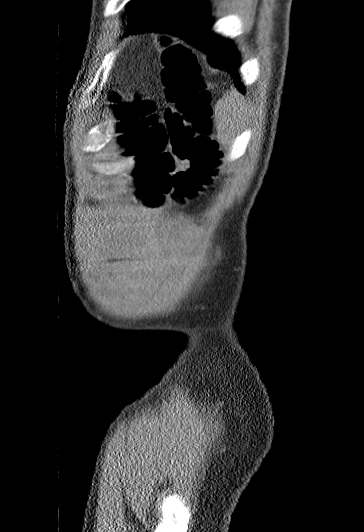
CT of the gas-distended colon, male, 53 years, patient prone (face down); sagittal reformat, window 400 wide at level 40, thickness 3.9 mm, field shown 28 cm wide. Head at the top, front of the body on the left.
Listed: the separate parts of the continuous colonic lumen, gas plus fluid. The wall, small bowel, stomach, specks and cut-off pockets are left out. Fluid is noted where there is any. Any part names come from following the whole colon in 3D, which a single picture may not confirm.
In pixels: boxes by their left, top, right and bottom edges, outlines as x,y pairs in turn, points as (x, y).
The plane lies 14 cm left of the midline. The open lumen of the colon shows in 5 places.
| Part | Place | Width |
| --- | --- | --- |
| colonic loop | outline (144,102,151,104,151,111,135,120,141,121,153,116,155,121,147,124,145,128,147,130,160,125,165,135,162,149,147,152,144,156,166,153,172,162,172,169,164,172,169,177,168,189,162,191,149,188,161,195,155,202,149,202,144,196,137,171,139,156,122,137,127,131,121,128,121,124,127,120,122,113,127,115,135,105) | 2.1 cm |
| colonic loop | outline (190,54,198,69,198,72,191,78,198,79,203,88,177,100,171,100,167,96,166,89,173,84,166,84,164,82,164,69) | 1.9 cm |
| colonic loop | (l=164, t=48, r=187, b=62) | 0.8 cm |
| colonic loop | outline (205,91,207,94,208,101,204,102,199,106,208,106,209,115,198,120,188,120,186,118,186,115,190,113,190,110,184,109,182,111,178,106,178,103,191,99) | 1.1 cm |
| colonic loop | (l=196, t=121, r=208, b=130) | 0.7 cm |